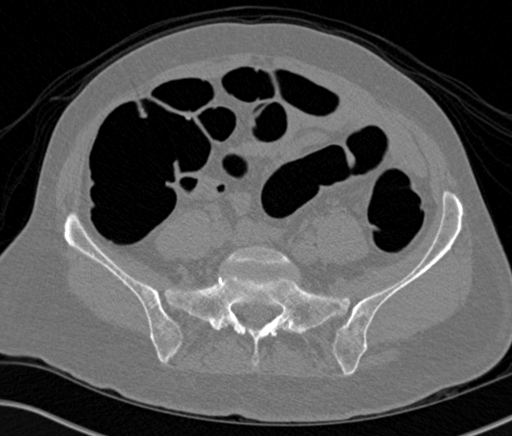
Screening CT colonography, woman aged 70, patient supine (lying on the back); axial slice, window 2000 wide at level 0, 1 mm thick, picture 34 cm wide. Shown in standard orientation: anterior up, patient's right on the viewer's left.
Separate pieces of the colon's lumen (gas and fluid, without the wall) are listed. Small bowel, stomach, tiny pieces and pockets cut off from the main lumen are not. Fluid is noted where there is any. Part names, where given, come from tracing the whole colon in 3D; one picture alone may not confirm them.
Positions are pixels; a box gives two corners and an outline is an SVG path.
Level: about 3 cm below the iliac crests. Colon lumen: 3 pieces.
Cecum near the ascending colon, on the patient's right, at x1=90 y1=99 x2=210 y2=243: 5.3 cm wide. Sigmoid colon, on the patient's left, at outline M369 126L377 127L386 139L377 164L330 184H318L313 196L284 216H272L265 210L262 191L283 165L335 145L342 149L350 170L356 164V157L347 140Z: 2.8 cm wide. Junction of the sigmoid and descending colon, on the patient's left, at x1=368 y1=169 x2=423 y2=251: 3.2 cm wide.